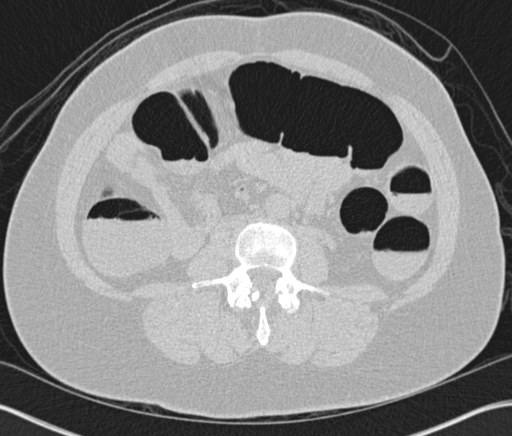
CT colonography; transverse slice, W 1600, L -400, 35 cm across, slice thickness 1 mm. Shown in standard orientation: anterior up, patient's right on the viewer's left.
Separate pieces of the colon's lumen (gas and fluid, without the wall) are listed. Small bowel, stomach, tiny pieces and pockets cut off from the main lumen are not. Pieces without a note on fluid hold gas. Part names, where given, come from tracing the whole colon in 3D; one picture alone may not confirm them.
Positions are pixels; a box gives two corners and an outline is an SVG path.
The fluid lies against the back wall of the bowel, so the patient is supine (lying on the back).
Height: about 5 cm above the iliac crests. The open lumen of the colon shows in 7 places.
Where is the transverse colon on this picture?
On the patient's right, outline M160 92L174 97L205 146L209 160L203 168L188 174L168 171L162 163L161 149L137 135L132 122L135 112L145 99Z, 3.4 cm wide, about 15% fluid, not tagged, about 20 HU, up to 14 mm deep, fluid at x1=162 y1=155 x2=209 y2=174; on the patient's right, outline M196 92L203 98L210 113L212 125L216 130L217 141L213 147L211 146L210 137L195 118L194 114L182 98L184 94L188 93L191 96L196 97Z, 1.1 cm wide; on the patient's left, outline M256 62L273 63L291 73L297 72L300 80L315 77L376 98L391 111L400 127L399 146L387 156L378 173L359 176L351 165L350 144L344 156L320 155L284 146L283 131L275 142L246 133L240 126L229 80L237 68Z, 5.1 cm wide, a little fluid, not tagged, about 10 HU, up to 7 mm deep, fluid at x1=353 y1=167 x2=379 y2=176.
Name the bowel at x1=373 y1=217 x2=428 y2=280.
Descending colon, 3.7 cm wide, about 45% fluid, not tagged, about 40 HU, up to 23 mm deep, fluid at x1=373 y1=248 x2=428 y2=280.
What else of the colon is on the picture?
Ascending colon, on the patient's right, x1=86 y1=199 x2=171 y2=274, 4.9 cm wide, 80% of it is fluid, not tagged, about 30 HU, up to 42 mm deep, fluid at x1=86 y1=214 x2=171 y2=274.
Junction of the sigmoid and descending colon, on the patient's left, x1=340 y1=188 x2=386 y2=232, 2.9 cm wide.
Sigmoid colon, on the patient's left, x1=391 y1=168 x2=431 y2=212, 2.6 cm wide, 45% of it is fluid, untagged (40 HU), up to 15 mm deep, fluid at x1=391 y1=191 x2=431 y2=212.